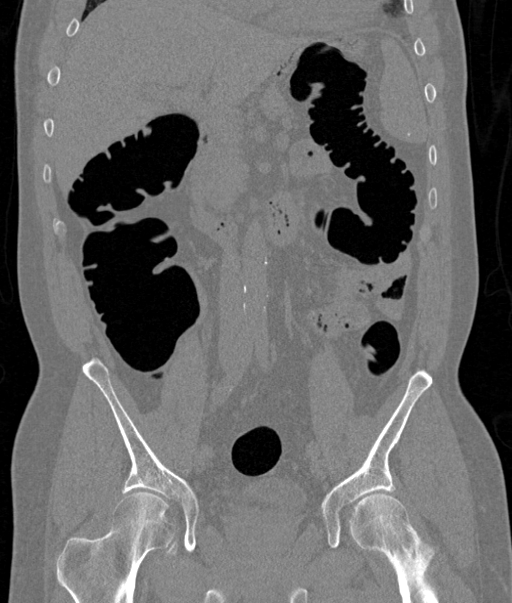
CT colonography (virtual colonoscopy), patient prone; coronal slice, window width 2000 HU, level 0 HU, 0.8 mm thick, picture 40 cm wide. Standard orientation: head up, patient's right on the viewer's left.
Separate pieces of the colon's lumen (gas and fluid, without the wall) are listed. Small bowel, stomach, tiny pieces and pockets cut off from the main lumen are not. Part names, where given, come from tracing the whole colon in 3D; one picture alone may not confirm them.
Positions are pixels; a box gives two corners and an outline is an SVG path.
Colon lumen: 5 pieces.
1. Transverse colon near the right colic (hepatic) flexure, on the patient's right: outline M167 115L189 118L198 132L195 152L175 186L166 179L155 195L136 187L134 190L143 199L127 209L117 210L109 202L100 204L97 212L108 211L113 215L99 224L71 208L70 191L75 190L73 184L77 179L84 180L80 175L88 162L99 154L110 160L108 148L112 144L119 141L124 147V139L133 135L137 140L139 131L143 137L150 135L152 127L148 124Z; 3.9 cm wide; filled with gas.
2. Cecum, on the patient's right: x1=83 y1=218 x2=198 y2=371; 6.2 cm wide; gas-filled, no fluid.
3. Sigmoid colon near the rectum, near the midline: x1=232 y1=427 x2=280 y2=475; 3.3 cm wide; no fluid.
4. Left colic (splenic) flexure running into the transverse colon, on the patient's left: outline M321 43L318 54L335 48L365 73L357 93L362 100L349 107L362 109L357 115L364 119L355 125L365 123L362 132L370 129L379 137L374 147L382 142L385 149L392 147L389 162L400 160L405 166L400 172L413 178L411 237L400 242L405 248L389 262L381 255L377 262H362L328 240L336 209H348L364 226L373 219L358 201V183L365 176H348L351 163L335 165L333 149L310 132L315 121L309 110L325 84L308 82L305 98L292 95L290 81L301 55Z; 3.9 cm wide; gas-filled, no fluid.
5. Sigmoid colon near the descending colon, on the patient's left: outline M378 321H385L393 327L396 332L399 350L391 366L383 372L376 374L370 370L369 362L377 361L374 355L377 351L368 342L364 345L362 339L368 330Z; 2.2 cm wide; no fluid.